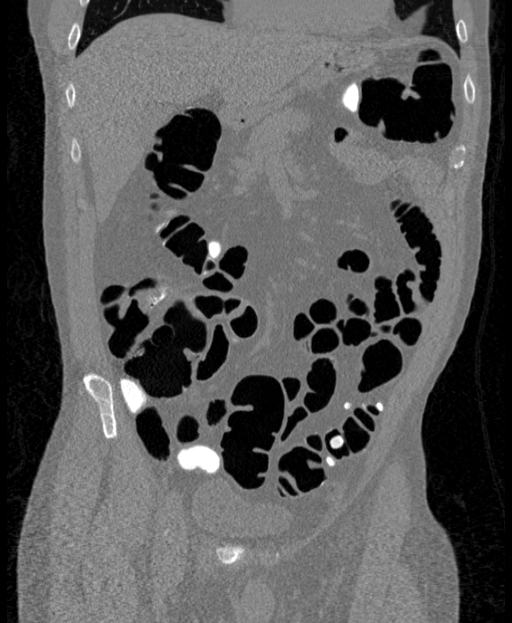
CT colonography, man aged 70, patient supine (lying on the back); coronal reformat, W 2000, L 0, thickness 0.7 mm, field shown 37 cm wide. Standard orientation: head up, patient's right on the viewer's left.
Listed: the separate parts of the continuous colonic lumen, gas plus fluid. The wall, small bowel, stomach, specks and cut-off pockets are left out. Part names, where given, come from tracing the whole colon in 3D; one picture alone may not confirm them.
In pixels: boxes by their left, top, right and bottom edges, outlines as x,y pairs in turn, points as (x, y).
16 separate pieces of colon lumen.
1. Ascending colon near the cecum, on the patient's right: (l=101, t=286, r=122, b=302); 0.9 cm wide; filled with gas.
2. Cecum-ascending junction, on the patient's right: outline (132,300,136,301,140,312,146,316,147,323,135,334,133,342,125,351,124,355,122,357,116,356,109,346,109,341,116,327,108,322,105,317,105,310,116,306,117,317,122,319,126,315); 1.5 cm wide; gas-filled, no fluid.
3. Cecum, on the patient's right: outline (180,303,188,316,203,323,204,345,196,352,186,346,181,349,190,362,190,382,182,384,179,393,151,395,138,377,127,373,125,365,133,357,145,353,143,343,152,340,155,330,164,325,168,310); 3.5 cm wide; gas, with bright residue at its wall.
4. Cecum-ascending junction, on the patient's right: (l=129, t=279, r=153, b=295); 0.5 cm wide; no fluid.
5. Right colic (hepatic) flexure running into the ascending colon, on the patient's right: outline (196,108,205,109,216,117,220,133,209,168,201,170,191,163,179,164,203,178,192,191,178,183,168,182,171,188,185,193,181,198,175,198,159,187,146,161,152,153,158,162,163,160,163,152,154,147,162,144,163,138,157,132,176,115,191,117,187,112); 3.4 cm wide; gas-filled, no fluid.
6. Transverse colon, on the patient's right: outline (180,215,188,218,184,223,186,227,190,223,195,223,203,231,197,240,205,241,206,257,209,243,216,242,219,245,218,255,212,260,213,267,205,273,198,273,193,266,186,264,180,255,177,256,166,246,169,239,161,236,161,232,169,225,170,221); 2.0 cm wide; fluid fills about 15%, tagged bright, near 1180 HU, fluid at (l=201, t=242, r=219, b=273).
7. Sigmoid colon, near the midline: (l=221, t=376, r=283, b=488); 2.6 cm wide; no fluid.
8. Sigmoid colon, on the patient's left: outline (299,447,317,454,320,461,307,458,305,460,306,465,311,470,322,469,323,472,323,479,319,484,305,491,298,487,295,477,287,469,282,470,279,468,281,458,294,448); 1.6 cm wide; gas-filled, no fluid.
9. Sigmoid colon, near the midline: (l=279, t=479, r=296, b=495); 0.5 cm wide; filled with gas.
10. Sigmoid colon, on the patient's left: (l=307, t=435, r=320, b=449); 0.8 cm wide; no fluid.
11. Sigmoid colon, on the patient's left: (l=325, t=430, r=347, b=458); 0.6 cm wide; gas, with bright residue at its wall.
12. Sigmoid colon, on the patient's left: outline (349,418,351,418,359,426,359,430,361,429,365,431,368,435,368,440,364,446,356,451,353,451,349,447,345,437,345,431,343,428,344,424); 1.4 cm wide; no fluid.
13. Sigmoid colon, on the patient's left: (l=354, t=409, r=373, b=430); 0.7 cm wide; filled with gas.
14. Transverse colon near the splenic flexure, on the patient's left: (l=359, t=64, r=453, b=142); 3.0 cm wide; gas, with bright residue at its wall.
15. Sigmoid-descending junction, on the patient's left: (l=359, t=339, r=401, b=391); 2.6 cm wide; no fluid.
16. Splenic flexure, on the patient's left: (l=421, t=50, r=438, b=60); 0.7 cm wide; gas-filled, no fluid.